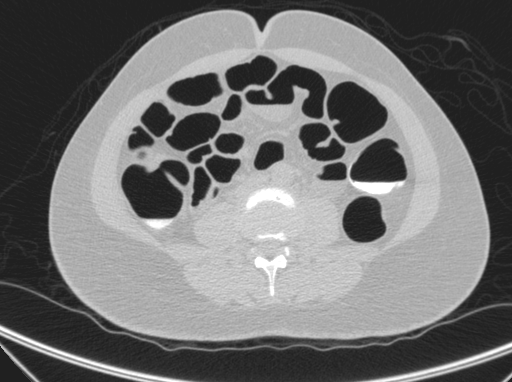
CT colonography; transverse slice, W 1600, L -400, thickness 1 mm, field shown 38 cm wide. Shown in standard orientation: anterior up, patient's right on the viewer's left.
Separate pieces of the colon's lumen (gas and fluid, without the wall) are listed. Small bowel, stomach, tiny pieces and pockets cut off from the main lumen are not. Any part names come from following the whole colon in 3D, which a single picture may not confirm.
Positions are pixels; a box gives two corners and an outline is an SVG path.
Patient supine: fluid settles along the back wall.
Height: about 4 cm above the iliac crests. Colon lumen: 4 pieces.
| Part | Side | Place | Width | Content |
| --- | --- | --- | --- | --- |
| ascending colon | on the patient's right | outline M166 161L181 163L188 178L182 183L169 171H163L166 179L180 193L181 203L172 220L157 228L146 224L136 212L124 191L122 178L130 166L142 168L149 174Z | 3.3 cm | 10% of it is fluid, contrast-tagged, about 340 HU, up to 9 mm deep, fluid at x1=142 y1=217 x2=172 y2=228 |
| transverse colon | on the patient's left | x1=327 y1=82 x2=386 y2=141 | 3.2 cm | filled with gas |
| descending colon | on the patient's left | x1=343 y1=197 x2=384 y2=241 | 2.8 cm | filled with gas |
| transverse colon | on the patient's left | x1=351 y1=139 x2=405 y2=193 | 3.4 cm | about 25% fluid, tagged bright, near 650 HU, up to 12 mm deep, fluid at x1=352 y1=178 x2=402 y2=193 |